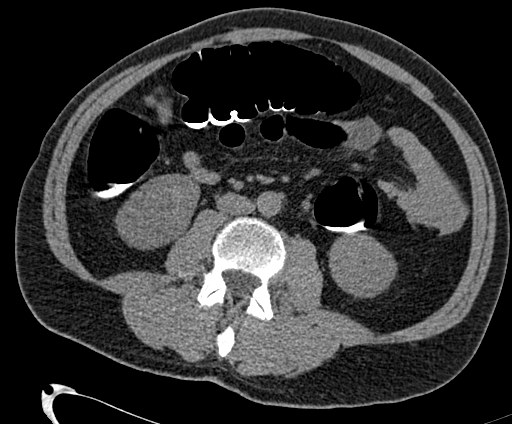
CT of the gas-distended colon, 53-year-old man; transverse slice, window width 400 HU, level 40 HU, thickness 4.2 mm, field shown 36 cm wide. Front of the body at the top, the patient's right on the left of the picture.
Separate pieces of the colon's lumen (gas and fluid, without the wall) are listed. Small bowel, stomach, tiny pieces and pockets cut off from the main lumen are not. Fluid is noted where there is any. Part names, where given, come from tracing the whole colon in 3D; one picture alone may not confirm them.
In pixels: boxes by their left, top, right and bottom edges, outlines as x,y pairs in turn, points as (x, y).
The fluid lies against the back wall of the bowel, so the patient is supine (lying on the back).
Height: about 4 cm above the top of the iliac crests. The open lumen of the colon shows in 4 places.
1. Ascending colon, on the patient's right: outline (112,110,132,117,138,136,141,139,146,134,152,135,157,150,145,169,128,186,111,197,103,198,100,192,107,189,107,183,112,180,91,174,89,158,95,133,99,131,102,134,114,126,113,123,102,122); 3.7 cm wide; about 10% fluid, tagged (470 HU), up to 13 mm deep, fluid at (l=100, t=181, r=131, b=198).
2. Transverse colon, across the midline: (l=173, t=43, r=356, b=127); 4.1 cm wide; a little fluid, contrast-tagged, about 910 HU, fluid at (l=186, t=110, r=236, b=127).
3. Descending colon, on the patient's left: (l=315, t=178, r=361, b=232); 3.0 cm wide; fluid fills about 10%, tagged (620 HU), up to 8 mm deep, fluid at (l=325, t=221, r=358, b=232).
4. Descending colon, on the patient's left: (l=366, t=189, r=375, b=225); 0.7 cm wide.